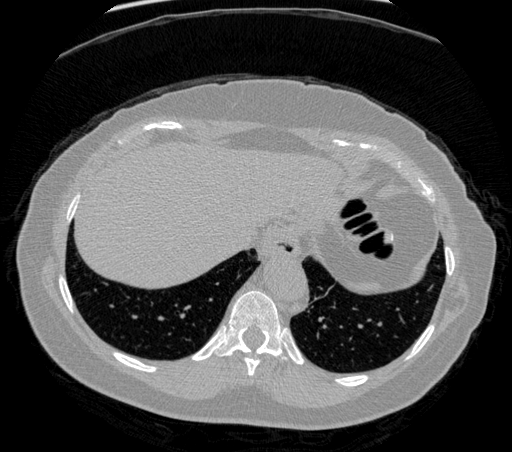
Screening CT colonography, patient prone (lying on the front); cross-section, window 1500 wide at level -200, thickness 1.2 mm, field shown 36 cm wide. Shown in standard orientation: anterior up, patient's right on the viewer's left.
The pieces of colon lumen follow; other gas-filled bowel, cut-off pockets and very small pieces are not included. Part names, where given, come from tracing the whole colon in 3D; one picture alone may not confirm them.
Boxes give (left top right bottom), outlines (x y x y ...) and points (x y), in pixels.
Height: about 18 cm above the iliac crests. 4 separate pieces of colon lumen.
1. Splenic flexure, on the patient's left: (341 200 365 217); 0.9 cm wide; gas-filled, no fluid.
2. Splenic flexure, on the patient's left: (345 214 371 228); 0.6 cm wide; gas-filled, no fluid.
3. Splenic flexure, on the patient's left: (353 222 376 235); 0.7 cm wide; no fluid.
4. Splenic flexure, on the patient's left: outline (381 232 383 233 381 237 381 241 383 244 382 245 390 246 391 248 388 255 385 257 380 257 375 254 375 251 364 252 360 249 361 243 363 241); 1.1 cm wide; no fluid.
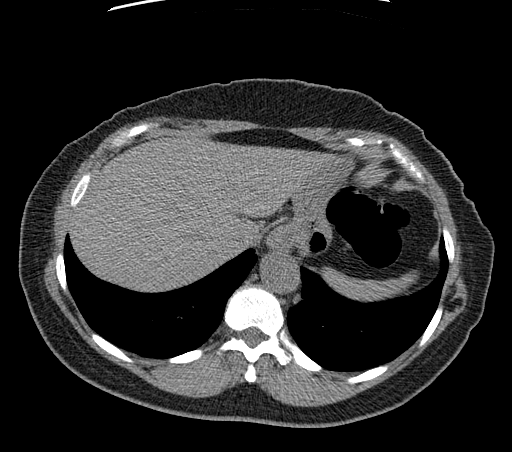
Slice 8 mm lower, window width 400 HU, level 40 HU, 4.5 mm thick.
Colon lumen: one piece.
1. Splenic flexure, on the patient's left: outline (340 193 365 198 379 208 378 213 382 217 386 216 385 206 401 210 401 222 391 226 399 241 399 249 392 261 384 265 368 262 355 250 354 243 337 229 338 225 330 220 329 205); 3.0 cm wide; gas-filled, no fluid.
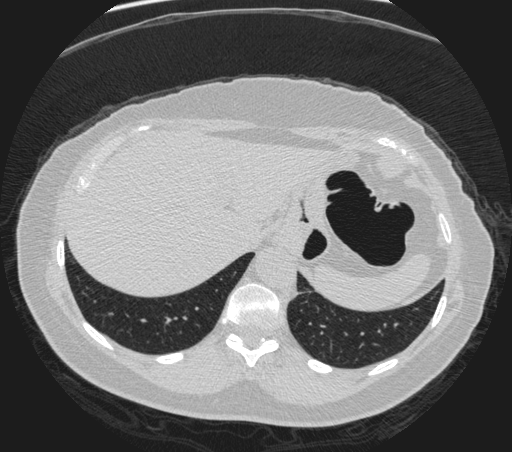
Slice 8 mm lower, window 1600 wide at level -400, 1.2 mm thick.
One piece of colon lumen.
1. Splenic flexure, on the patient's left: outline (341 171 355 173 370 191 368 196 375 197 375 212 380 212 385 205 388 209 400 207 401 203 411 210 412 224 403 235 404 251 394 263 368 262 331 226 326 209 333 202 328 196 343 188 329 189 326 183 330 176); 3.5 cm wide; gas only.